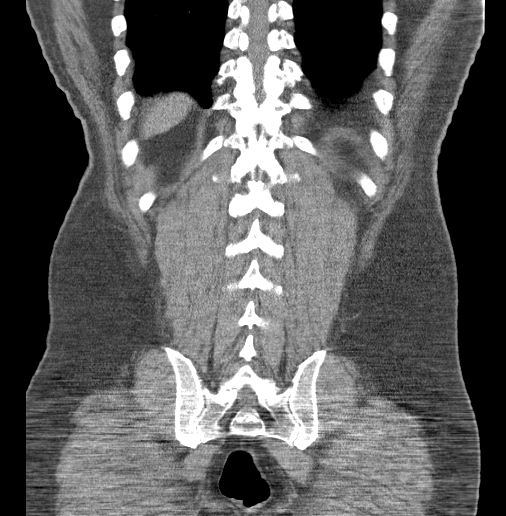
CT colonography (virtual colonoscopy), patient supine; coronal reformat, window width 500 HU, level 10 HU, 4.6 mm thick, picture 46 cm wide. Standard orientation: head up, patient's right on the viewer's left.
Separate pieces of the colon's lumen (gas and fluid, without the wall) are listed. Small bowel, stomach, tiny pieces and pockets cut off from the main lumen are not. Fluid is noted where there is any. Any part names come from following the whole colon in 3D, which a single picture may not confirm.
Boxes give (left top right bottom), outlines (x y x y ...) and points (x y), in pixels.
One piece of colon lumen.
1. Rectum, near the midline: outline (232 455 250 458 258 477 267 486 268 495 266 498 257 499 252 505 246 505 246 499 229 496 221 490 220 481 226 464); 3.3 cm wide; gas, with bright residue at its wall.